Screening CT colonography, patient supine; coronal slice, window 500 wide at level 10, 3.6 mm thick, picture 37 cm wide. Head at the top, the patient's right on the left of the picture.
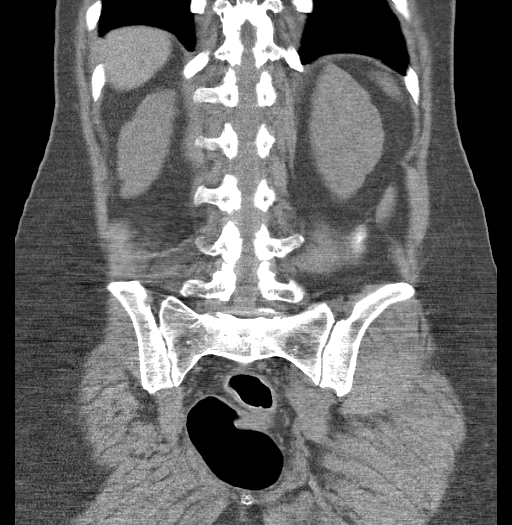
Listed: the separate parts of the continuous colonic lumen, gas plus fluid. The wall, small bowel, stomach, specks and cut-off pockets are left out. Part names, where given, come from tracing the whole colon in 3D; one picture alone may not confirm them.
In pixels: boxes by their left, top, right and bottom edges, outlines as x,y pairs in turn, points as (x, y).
2 separate pieces of colon lumen.
1. Rectum near the sigmoid colon, near the midline: outline (211,397,233,411,230,419,236,431,261,434,277,449,280,466,270,483,257,488,230,483,213,471,199,451,189,433,188,416,198,403); 4.0 cm wide; filled with gas.
2. Sigmoid colon, near the midline: outline (239,376,256,378,260,384,268,389,270,396,270,403,268,406,265,407,259,403,252,404,250,401,245,401,243,399,233,385,237,384,232,383,232,381,237,380,232,379,234,377,238,378); 1.6 cm wide; gas-filled; some tagged residue lies along the wall.